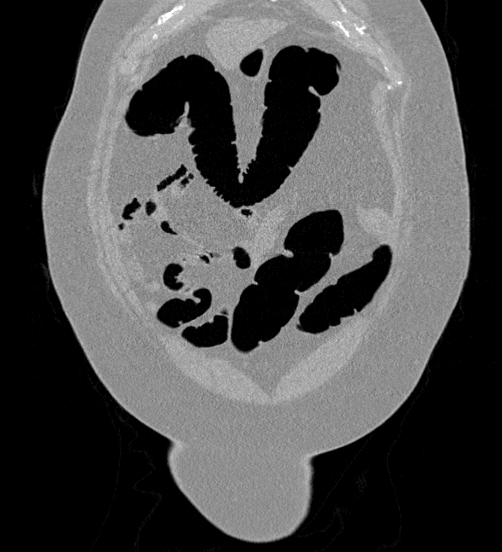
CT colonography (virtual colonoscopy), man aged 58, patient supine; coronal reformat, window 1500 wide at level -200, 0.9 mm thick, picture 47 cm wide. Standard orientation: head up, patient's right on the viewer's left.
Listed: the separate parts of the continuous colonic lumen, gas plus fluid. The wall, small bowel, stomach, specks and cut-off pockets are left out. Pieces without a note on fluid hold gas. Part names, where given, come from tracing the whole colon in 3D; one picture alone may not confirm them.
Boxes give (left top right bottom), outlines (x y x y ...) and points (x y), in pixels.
3 separate pieces of colon lumen.
| Part | Side | Place | Width |
| --- | --- | --- | --- |
| transverse colon running into the hepatic flexure | across the midline | outline (290 46 333 55 337 82 322 95 307 87 319 100 316 128 278 188 259 201 234 206 201 174 196 144 189 141 196 128 187 100 172 132 145 136 128 124 130 102 143 84 180 56 200 56 228 87 235 133 230 143 242 183 263 136 270 67) | 4.9 cm |
| sigmoid colon | on the patient's left | outline (330 210 340 215 342 241 338 252 327 253 328 268 309 287 293 290 298 296 295 309 274 336 259 339 247 351 240 350 231 334 234 311 243 291 259 284 255 275 262 264 281 255 294 256 284 243 294 224 314 212) | 4.6 cm |
| sigmoid colon | on the patient's left | outline (381 246 388 247 390 253 388 270 360 310 354 307 352 314 340 316 338 323 329 324 319 332 313 333 298 327 302 326 301 315 318 294 334 286 342 276 371 262 373 253) | 3.3 cm |